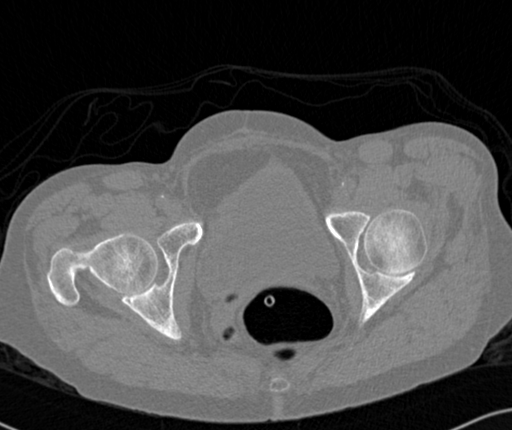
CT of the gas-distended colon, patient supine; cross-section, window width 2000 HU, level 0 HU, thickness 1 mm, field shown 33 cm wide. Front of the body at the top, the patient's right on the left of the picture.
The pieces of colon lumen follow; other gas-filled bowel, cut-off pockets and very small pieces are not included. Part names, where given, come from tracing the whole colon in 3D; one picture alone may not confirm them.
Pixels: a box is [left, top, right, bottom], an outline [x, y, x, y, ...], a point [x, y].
Height: about 14 cm below the top of the iliac crests. The open lumen of the colon shows in one place.
1. Rectum, near the midline: [244, 288, 332, 342]; 3.4 cm wide; filled with gas.
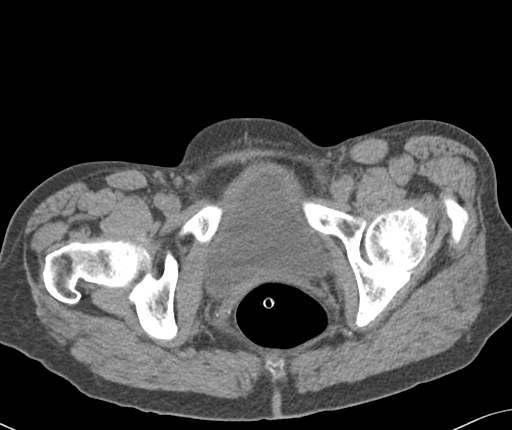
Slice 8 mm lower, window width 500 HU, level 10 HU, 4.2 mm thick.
The open lumen of the colon shows in one place.
1. Rectum, near the midline: [237, 286, 324, 346]; 3.9 cm wide; gas only.
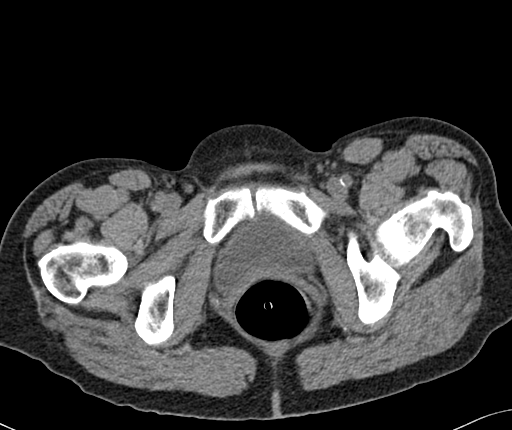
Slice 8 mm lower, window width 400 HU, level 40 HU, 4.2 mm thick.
Colon lumen: one piece.
1. Rectum, near the midline: [237, 283, 304, 337]; 3.5 cm wide; gas-filled, no fluid.